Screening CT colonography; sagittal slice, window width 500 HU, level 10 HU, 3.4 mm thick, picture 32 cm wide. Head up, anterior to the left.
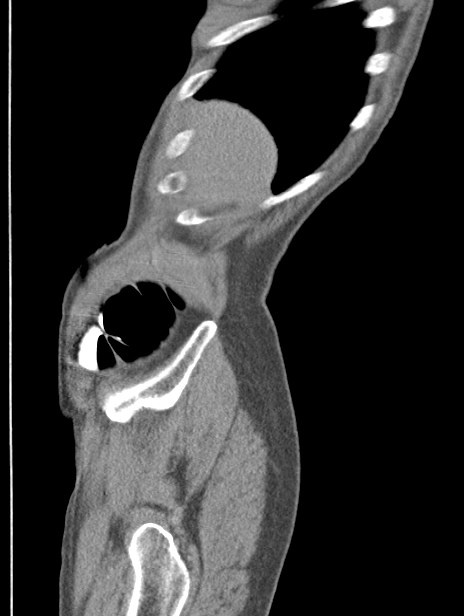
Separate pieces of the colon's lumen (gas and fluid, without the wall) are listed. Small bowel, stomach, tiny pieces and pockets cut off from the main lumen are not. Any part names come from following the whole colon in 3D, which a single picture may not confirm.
Boxes give (left top right bottom), outlines (x y x y ...) and points (x y), in pixels.
The fluid lies against the anterior wall of the bowel, so the patient is prone (face down).
The plane lies 12 cm right of the midline. 3 separate pieces of colon lumen.
Cecum at (81 333 112 367): 1.9 cm wide, about 65% fluid, tagged (880 HU), up to 14 mm deep, fluid at (81 333 100 367). Ascending colon near the cecum at (100 286 171 352): 3.0 cm wide, almost all gas. Cecum-ascending junction at (109 338 134 359): 0.7 cm wide, filled with gas.